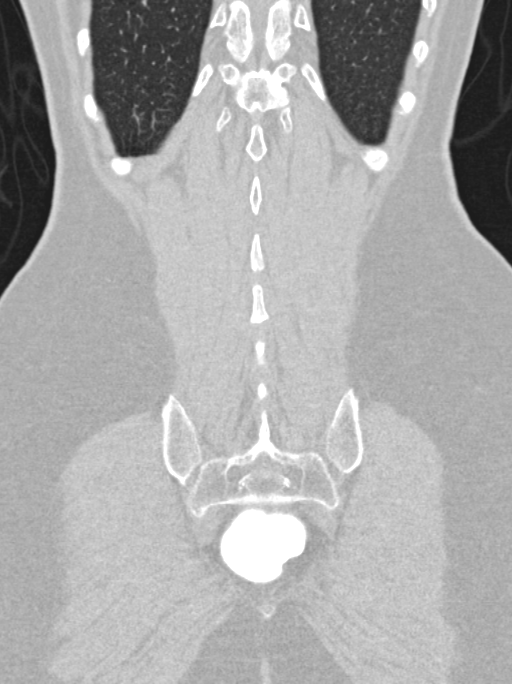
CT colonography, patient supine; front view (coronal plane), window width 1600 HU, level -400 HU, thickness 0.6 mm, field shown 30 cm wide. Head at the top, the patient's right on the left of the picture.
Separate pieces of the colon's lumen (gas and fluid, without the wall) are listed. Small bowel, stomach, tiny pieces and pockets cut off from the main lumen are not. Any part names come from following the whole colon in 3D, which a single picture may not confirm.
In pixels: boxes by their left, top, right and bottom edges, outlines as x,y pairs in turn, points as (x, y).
The open lumen of the colon shows in one place.
| Part | Side | Place | Width | Content |
| --- | --- | --- | --- | --- |
| rectum near the sigmoid colon | near the midline | (l=220, t=509, r=305, b=582) | 3.6 cm | filled with fluid, contrast-tagged, about 790 HU |